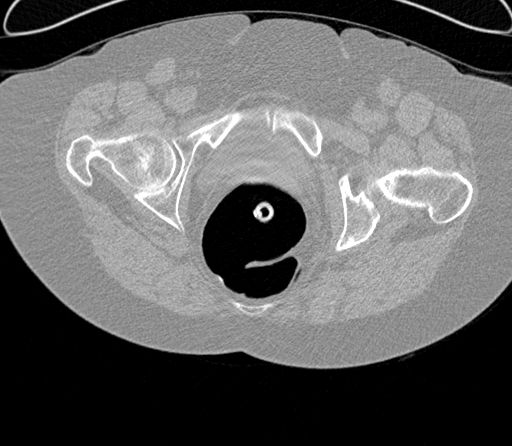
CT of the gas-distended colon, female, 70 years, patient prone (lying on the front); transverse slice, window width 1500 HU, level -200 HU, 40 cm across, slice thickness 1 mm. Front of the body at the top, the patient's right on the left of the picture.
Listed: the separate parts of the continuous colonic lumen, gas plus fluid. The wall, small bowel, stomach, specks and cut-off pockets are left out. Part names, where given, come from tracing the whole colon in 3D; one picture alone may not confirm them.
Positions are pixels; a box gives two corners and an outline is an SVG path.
Level: about 16 cm below the top of the iliac crests. The open lumen of the colon shows in one place.
1. Colon, across the midline: x1=202 y1=185 x2=305 y2=297 (less an island that is not lumen, at outline M262 200H267L273 206L275 211L274 216L265 224L260 223L255 219L251 211L255 205Z); 4.5 cm wide; gas, with bright residue at its wall.